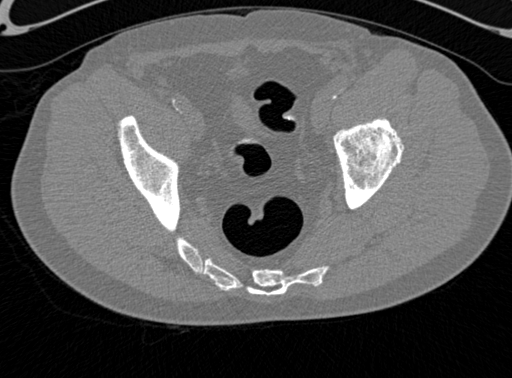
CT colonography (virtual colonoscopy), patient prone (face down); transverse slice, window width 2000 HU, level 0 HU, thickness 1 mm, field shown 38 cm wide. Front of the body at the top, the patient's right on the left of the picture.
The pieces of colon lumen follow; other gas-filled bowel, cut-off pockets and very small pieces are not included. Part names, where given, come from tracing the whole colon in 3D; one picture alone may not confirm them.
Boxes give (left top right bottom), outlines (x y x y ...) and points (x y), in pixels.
Level: about 11 cm below the iliac crests. Colon lumen: 3 pieces.
1. Loop of colon, near the midline: (223 197 302 255); 2.9 cm wide; no fluid.
2. Loop of colon, near the midline: (236 139 270 175); 1.8 cm wide; fluid fills about 10%, tagged (290 HU), up to 5 mm deep, fluid at (239 139 255 145).
3. Loop of colon, near the midline: outline (267 82 274 82 287 89 293 95 294 99 291 106 281 114 284 120 287 116 292 118 291 121 294 126 292 130 273 129 262 121 259 112 260 108 264 105 269 105 272 100 268 97 257 99 254 95 256 90); 1.6 cm wide; almost all gas.